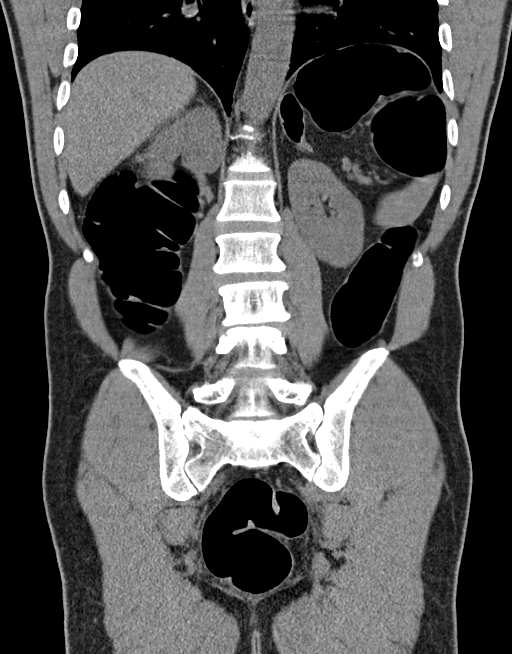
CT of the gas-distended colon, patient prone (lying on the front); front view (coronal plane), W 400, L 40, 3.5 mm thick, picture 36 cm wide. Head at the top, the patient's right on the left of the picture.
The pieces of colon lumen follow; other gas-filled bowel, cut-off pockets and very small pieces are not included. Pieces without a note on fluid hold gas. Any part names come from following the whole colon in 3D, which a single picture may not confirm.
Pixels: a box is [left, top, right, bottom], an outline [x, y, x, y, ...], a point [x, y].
Colon lumen: 9 pieces.
1. Colonic loop, on the patient's right: outline [123, 174, 132, 177, 131, 188, 135, 192, 148, 189, 193, 218, 192, 229, 183, 242, 149, 224, 153, 231, 177, 246, 160, 244, 150, 248, 154, 253, 173, 254, 177, 258, 177, 265, 167, 268, 179, 273, 179, 289, 169, 305, 151, 302, 129, 291, 119, 290, 126, 297, 116, 296, 112, 280, 102, 269, 101, 257, 87, 237, 86, 221, 97, 227, 103, 224, 87, 216, 95, 193, 110, 177, 120, 181]; 3.9 cm wide.
2. Colonic loop, on the patient's right: outline [118, 301, 121, 301, 122, 303, 147, 306, 154, 309, 155, 311, 162, 312, 163, 317, 159, 322, 135, 319, 134, 317, 130, 317, 119, 310]; 1.1 cm wide.
3. Colonic loop, on the patient's right: outline [169, 183, 175, 184, 178, 187, 192, 194, 196, 200, 195, 207, 193, 209, 190, 209, 184, 206, 179, 201, 167, 195, 165, 192, 156, 186, 165, 185]; 1.0 cm wide.
4. Colonic loop, on the patient's right: [177, 175, 195, 191]; 0.5 cm wide.
5. Colonic loop, near the midline: outline [251, 479, 270, 489, 274, 526, 262, 526, 248, 518, 230, 534, 237, 537, 249, 531, 259, 532, 274, 540, 289, 558, 284, 577, 257, 592, 238, 586, 231, 573, 220, 576, 213, 572, 203, 547, 211, 515, 237, 483]; 3.9 cm wide.
6. Colonic loop, near the midline: [277, 494, 306, 536]; 1.8 cm wide.
7. Colonic loop, on the patient's left: outline [358, 45, 390, 48, 400, 58, 415, 58, 425, 69, 428, 81, 423, 87, 381, 91, 347, 128, 326, 129, 298, 96, 297, 78, 313, 61]; 4.9 cm wide.
8. Colonic loop, on the patient's left: outline [402, 229, 412, 231, 411, 246, 382, 320, 368, 336, 352, 344, 341, 340, 332, 319, 336, 296, 367, 251, 377, 245, 387, 250, 398, 248, 384, 238, 389, 231]; 3.6 cm wide.
9. Colonic loop, on the patient's left: [373, 97, 445, 173]; 4.4 cm wide.